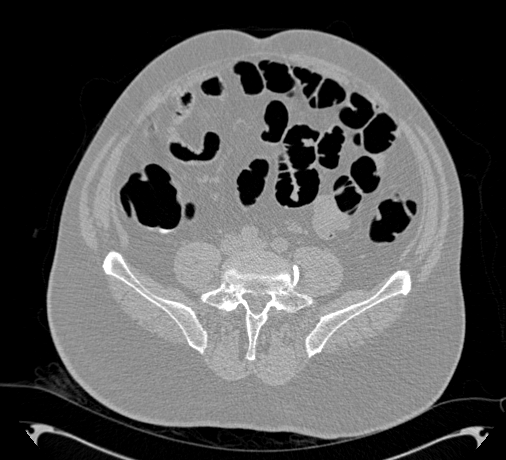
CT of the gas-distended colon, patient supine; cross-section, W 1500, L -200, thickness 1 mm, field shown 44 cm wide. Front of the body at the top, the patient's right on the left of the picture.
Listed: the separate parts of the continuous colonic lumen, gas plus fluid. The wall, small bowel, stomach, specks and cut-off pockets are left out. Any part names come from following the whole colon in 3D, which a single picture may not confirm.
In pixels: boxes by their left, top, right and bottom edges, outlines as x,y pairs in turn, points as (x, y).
Level: about 3 cm below the top of the iliac crests. Colon lumen: 5 pieces.
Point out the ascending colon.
On the patient's right, (l=120, t=164, r=180, b=228), 3.6 cm wide, gas-filled; some tagged residue lies along the wall; on the patient's right, (l=186, t=204, r=193, b=217), 0.6 cm wide, no fluid.
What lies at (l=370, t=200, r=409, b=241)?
Junction of the sigmoid and descending colon, 2.2 cm wide, no fluid.
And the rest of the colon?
Sigmoid colon, near the midline, outline (256,159,264,160,267,163,267,171,262,178,263,186,259,194,254,197,254,202,244,204,240,197,237,180,243,170,250,172,252,170,249,166), 2.1 cm wide, filled with gas.
Junction of the sigmoid and descending colon, on the patient's left, (l=407, t=201, r=415, b=213), 0.7 cm wide, gas only.